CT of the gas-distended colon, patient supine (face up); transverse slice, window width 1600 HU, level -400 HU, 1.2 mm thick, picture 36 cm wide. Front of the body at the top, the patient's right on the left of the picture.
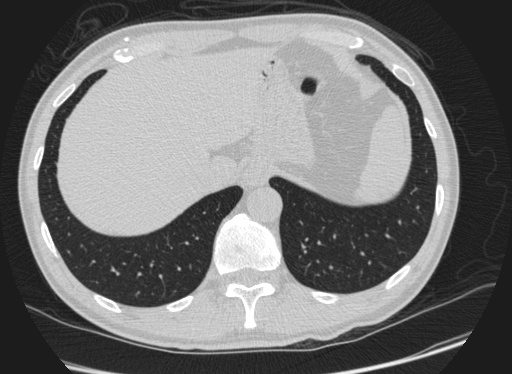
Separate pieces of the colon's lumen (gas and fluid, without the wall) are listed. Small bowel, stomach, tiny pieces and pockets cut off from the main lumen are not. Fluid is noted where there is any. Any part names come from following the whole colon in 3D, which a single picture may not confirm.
Boxes give (left top right bottom), outlines (x y x y ...) and points (x y), in pixels.
Level: about 17 cm above the top of the iliac crests. The open lumen of the colon shows in one place.
Transverse colon near the left colic (splenic) flexure, on the patient's left, at (302 79 315 92): 0.8 cm wide.
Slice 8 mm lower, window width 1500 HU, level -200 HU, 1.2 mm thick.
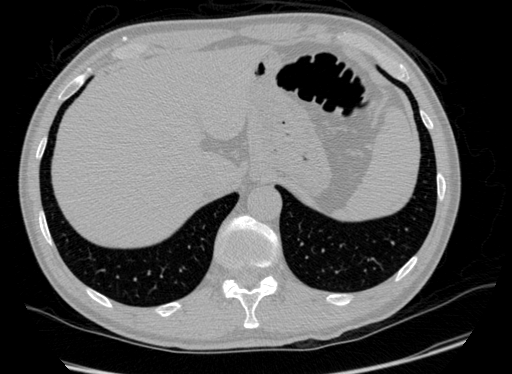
One piece of colon lumen.
Left colic (splenic) flexure running into the transverse colon, on the patient's left, at outline (322 53 335 57 335 65 343 63 337 75 339 78 349 70 349 82 358 78 363 88 359 96 361 106 354 106 348 114 344 114 344 108 339 105 330 111 325 110 326 97 320 103 316 101 315 94 306 100 299 96 298 87 288 90 278 85 277 75 285 66 307 56 310 57 308 61 313 63 315 56): 2.4 cm wide.
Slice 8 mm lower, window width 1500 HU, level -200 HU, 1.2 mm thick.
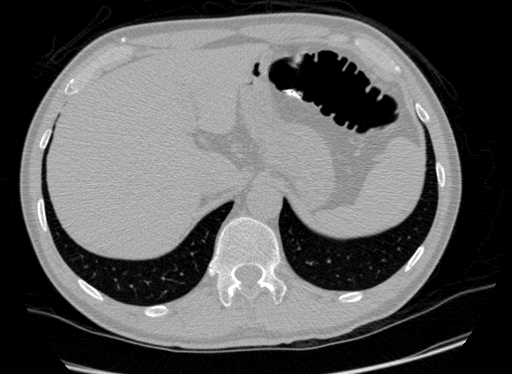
One piece of colon lumen.
Left colic (splenic) flexure running into the transverse colon, on the patient's left, at outline (321 51 335 53 338 61 345 58 342 72 353 63 356 67 353 73 360 71 368 79 364 92 373 87 379 91 376 101 384 95 391 98 395 104 394 119 358 132 357 124 351 128 347 126 348 120 338 124 335 112 326 115 320 110 321 104 303 99 302 90 297 97 289 96 270 79 270 70 277 61 286 59 289 66 298 69 305 54 313 54 316 63): 3.0 cm wide, under 5% fluid, tagged bright, near 420 HU, up to 7 mm deep, fluid at (282 88 299 97).